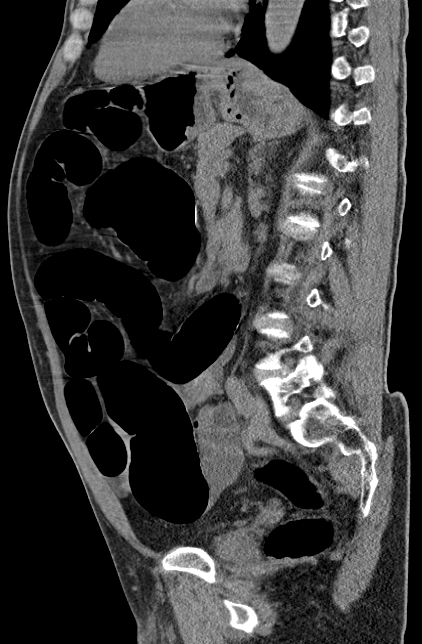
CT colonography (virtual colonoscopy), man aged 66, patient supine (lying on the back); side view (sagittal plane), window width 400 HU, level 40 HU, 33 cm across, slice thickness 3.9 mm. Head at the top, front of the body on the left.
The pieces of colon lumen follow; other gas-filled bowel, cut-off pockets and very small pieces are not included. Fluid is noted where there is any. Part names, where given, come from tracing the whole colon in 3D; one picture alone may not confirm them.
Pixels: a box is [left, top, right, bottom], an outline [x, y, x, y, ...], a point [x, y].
The plane lies 2 cm left of the midline. Colon lumen: 5 pieces.
Loop of colon at outline [139, 160, 171, 171, 191, 191, 197, 246, 187, 268, 174, 277, 155, 272, 150, 265, 155, 256, 139, 256, 119, 237, 114, 223, 93, 223, 85, 213, 88, 195, 96, 183, 123, 165]: 6.3 cm wide. Loop of colon at outline [125, 362, 161, 381, 184, 407, 207, 493, 203, 509, 190, 520, 174, 521, 158, 515, 134, 494, 130, 479, 131, 441, 139, 433, 130, 433, 109, 414, 100, 382, 104, 373]: 5.5 cm wide. Loop of colon at outline [221, 297, 233, 300, 237, 307, 234, 329, 223, 348, 206, 367, 185, 381, 176, 382, 162, 375, 151, 358, 157, 339, 168, 335, 167, 341, 171, 344, 196, 311]: 3.6 cm wide. Loop of colon at outline [277, 463, 293, 468, 306, 480, 316, 497, 316, 505, 310, 504, 304, 506, 296, 503, 282, 489, 266, 478, 265, 472]: 1.9 cm wide. Rectum at [267, 521, 328, 556]: 2.6 cm wide.